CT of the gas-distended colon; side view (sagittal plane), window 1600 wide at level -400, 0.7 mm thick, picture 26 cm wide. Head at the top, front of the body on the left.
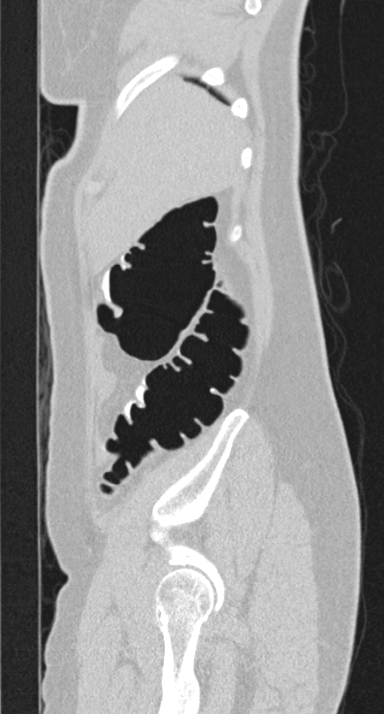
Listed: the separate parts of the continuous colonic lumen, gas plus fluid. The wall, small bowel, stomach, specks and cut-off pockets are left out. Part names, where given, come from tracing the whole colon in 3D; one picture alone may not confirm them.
In pixels: boxes by their left, top, right and bottom edges, outlines as x,y pairs in turn, points as (x, y).
Position: prone, as the fluid layers on the anterior side.
The plane lies 11 cm right of the midline. The open lumen of the colon shows in 2 places.
Transverse colon running into the right colic (hepatic) flexure at outline (207,197,216,202,215,217,211,222,201,223,204,228,212,226,215,241,212,251,203,252,210,258,200,263,211,264,211,287,166,353,157,359,135,357,122,348,115,333,99,323,101,305,109,308,115,319,124,311,112,299,106,299,105,273,115,265,122,271,131,269,132,264,128,260,122,263,121,256,131,254,133,247,144,250,145,244,139,241,147,231,167,213): 5.2 cm wide, under 5% fluid, contrast-tagged, about 510 HU, up to 6 mm deep, fluid at (l=103, t=271, r=111, b=300). Ascending colon at outline (214,290,240,309,238,320,247,329,243,346,231,347,240,360,237,375,228,376,232,384,223,393,212,385,208,389,220,397,220,412,209,424,194,417,200,430,192,437,179,431,178,447,166,448,151,437,151,449,134,466,126,459,126,475,118,483,109,481,105,473,113,471,120,454,109,451,107,443,119,438,119,415,133,424,125,407,129,402,146,407,136,390,155,368,166,370,168,364,179,372,176,356,193,363,181,346,192,335,209,340,195,329,203,314,214,312,208,308): 3.7 cm wide, under 5% fluid, contrast-tagged, about 510 HU, up to 9 mm deep, fluid at (l=136, t=379, r=148, b=401) and (l=125, t=402, r=132, b=413).